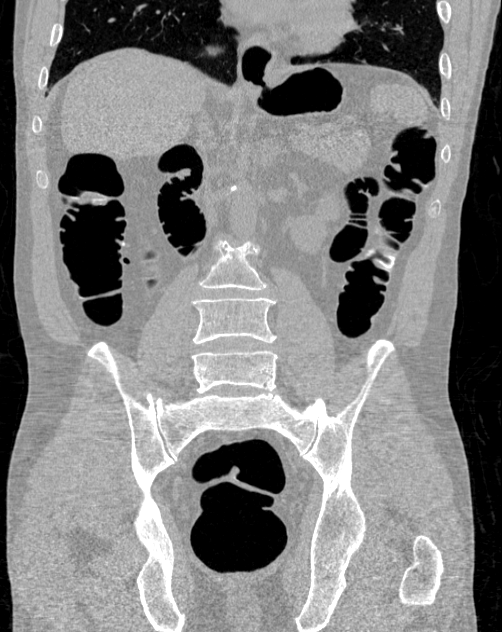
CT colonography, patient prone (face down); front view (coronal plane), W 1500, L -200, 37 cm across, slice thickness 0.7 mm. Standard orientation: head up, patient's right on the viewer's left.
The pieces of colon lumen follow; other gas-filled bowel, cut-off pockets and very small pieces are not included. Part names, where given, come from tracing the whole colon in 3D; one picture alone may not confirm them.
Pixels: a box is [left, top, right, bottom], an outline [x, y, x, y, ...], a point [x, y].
The open lumen of the colon shows in 7 places.
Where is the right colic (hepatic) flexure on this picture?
On the patient's right, [59, 154, 123, 195], 2.8 cm wide, gas-filled, no fluid.
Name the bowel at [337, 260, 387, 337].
Descending colon, 2.8 cm wide, filled with gas.
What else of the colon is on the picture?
Ascending colon near the right colic (hepatic) flexure, on the patient's right, [60, 201, 125, 296], 3.9 cm wide, gas-filled, no fluid.
Ascending colon, on the patient's right, [83, 293, 121, 325], 2.0 cm wide, gas only.
Rectum, across the midline, [191, 482, 286, 572], 5.5 cm wide, no fluid.
Rectosigmoid region, across the midline, outline [251, 440, 266, 442, 278, 456, 284, 476, 279, 492, 262, 489, 238, 479, 240, 468, 234, 464, 225, 474, 205, 481, 196, 480, 193, 476, 193, 468, 202, 455, 216, 451, 222, 445], 3.0 cm wide, gas-filled, no fluid.
Descending colon, on the patient's left, [385, 128, 435, 192], 2.6 cm wide, gas only.